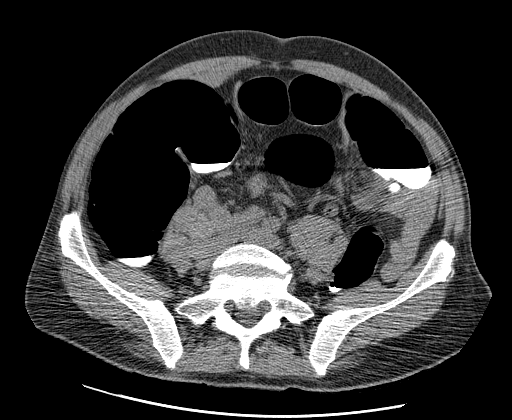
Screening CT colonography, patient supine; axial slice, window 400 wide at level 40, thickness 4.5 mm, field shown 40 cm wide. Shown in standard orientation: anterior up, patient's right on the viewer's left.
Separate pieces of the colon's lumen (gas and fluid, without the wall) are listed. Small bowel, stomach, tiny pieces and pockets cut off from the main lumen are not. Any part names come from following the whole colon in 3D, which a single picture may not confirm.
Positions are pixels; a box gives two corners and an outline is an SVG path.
The slice lies about 3 cm below the iliac crests. 6 separate pieces of colon lumen.
| Part | Side | Place | Width | Content |
| --- | --- | --- | --- | --- |
| stretch from the ascending colon to the cecum | on the patient's right | outline M185 81L202 85L216 95L228 124L238 136V145L226 166L209 171H197L180 144L172 150L188 173L185 195L164 227L145 229L147 233L161 235L154 240L156 245L150 258L141 264L128 263L120 259L92 221L90 208L95 210L101 203L91 199V186L105 184L93 178V168L104 143L110 135L115 137V125L129 107L166 84Z | 6.3 cm | a little fluid, tagged (1140 HU), up to 9 mm deep, fluid at x1=192 y1=161 x2=229 y2=171 and x1=120 y1=253 x2=151 y2=264 |
| sigmoid colon | near the midline | x1=245 y1=78 x2=286 y2=123 | 3.1 cm | no fluid |
| sigmoid colon | on the patient's left | x1=269 y1=136 x2=331 y2=183 | 3.6 cm | filled with gas |
| sigmoid colon | on the patient's left | x1=290 y1=76 x2=340 y2=123 | 3.4 cm | gas only |
| junction of the sigmoid and descending colon | on the patient's left | outline M363 231L377 237L382 244L370 273L356 284L331 285V283H336V272L334 270L343 260L355 235Z | 2.4 cm | gas, with bright residue at its wall |
| transverse colon | on the patient's left | outline M363 98L387 109L403 126L402 132L408 131L418 144L428 168V178L421 187H408L376 171L364 157L360 139L354 138L347 123L349 111Z | 3.6 cm | 20% of it is fluid, contrast-tagged, about 1040 HU, up to 18 mm deep, fluid at x1=374 y1=166 x2=428 y2=188 |